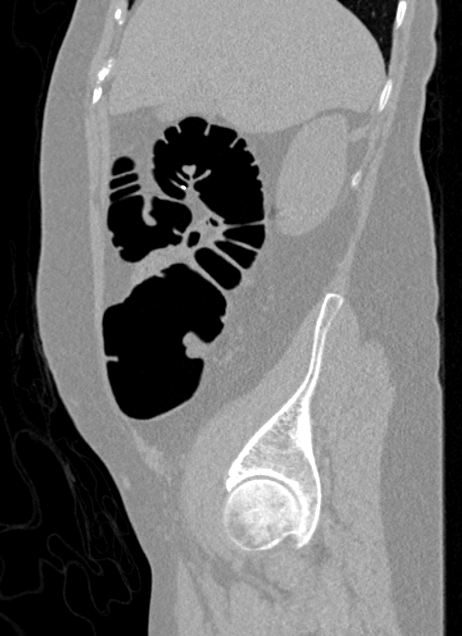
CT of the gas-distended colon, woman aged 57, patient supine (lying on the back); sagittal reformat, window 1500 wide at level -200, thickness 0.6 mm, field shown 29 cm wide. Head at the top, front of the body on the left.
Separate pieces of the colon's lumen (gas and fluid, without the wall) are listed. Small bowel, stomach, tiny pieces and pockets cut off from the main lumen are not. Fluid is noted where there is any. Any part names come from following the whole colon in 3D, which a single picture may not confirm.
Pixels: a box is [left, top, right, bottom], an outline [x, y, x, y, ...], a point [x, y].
The plane lies 8 cm right of the midline. The open lumen of the colon shows in 8 places.
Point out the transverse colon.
Transverse colon running into the hepatic flexure, outline [136, 184, 139, 187, 137, 190, 122, 197, 142, 197, 140, 215, 145, 225, 154, 227, 158, 223, 150, 214, 154, 197, 184, 205, 190, 212, 190, 222, 182, 232, 171, 228, 175, 235, 181, 237, 175, 245, 169, 242, 131, 261, 121, 256, 123, 246, 114, 245, 115, 234, 108, 226, 108, 214, 113, 202, 112, 193], 2.1 cm wide; [110, 174, 136, 187], 0.5 cm wide; [113, 157, 133, 174], 0.8 cm wide.
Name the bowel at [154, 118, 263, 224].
Hepatic flexure running into the ascending colon, 3.3 cm wide.
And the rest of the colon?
Cecum near the ascending colon, [103, 264, 225, 417], 4.7 cm wide.
Ascending colon, outline [201, 248, 208, 248, 235, 267, 239, 271, 240, 275, 238, 283, 233, 287, 226, 288, 216, 281, 196, 259, 196, 252], 1.4 cm wide.
Ascending colon, outline [216, 242, 229, 242, 235, 244, 236, 246, 245, 248, 246, 250, 253, 251, 255, 252, 255, 254, 250, 264, 245, 268, 227, 252, 220, 249, 216, 245], 1.0 cm wide.
Ascending colon, [223, 225, 264, 247], 1.2 cm wide.